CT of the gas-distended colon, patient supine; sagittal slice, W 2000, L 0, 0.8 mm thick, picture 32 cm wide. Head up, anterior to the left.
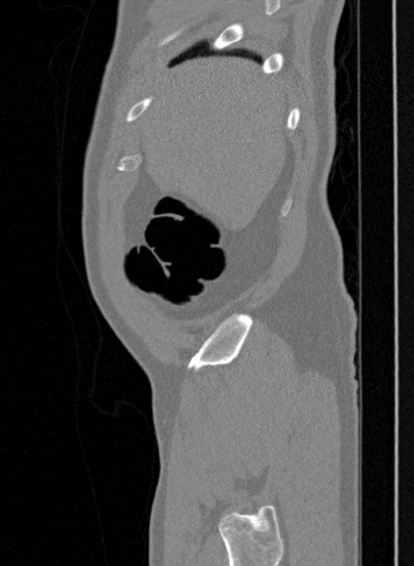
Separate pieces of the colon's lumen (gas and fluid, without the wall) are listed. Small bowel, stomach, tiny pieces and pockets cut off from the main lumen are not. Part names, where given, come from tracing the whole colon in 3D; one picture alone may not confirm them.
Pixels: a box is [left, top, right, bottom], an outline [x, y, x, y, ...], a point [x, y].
The plane lies 13 cm right of the midline. The open lumen of the colon shows in one place.
Ascending colon near the cecum at outline [164, 198, 180, 202, 214, 226, 218, 239, 209, 247, 220, 249, 224, 261, 218, 275, 198, 277, 201, 290, 180, 302, 141, 289, 131, 281, 125, 268, 131, 250, 135, 248, 139, 254, 140, 247, 145, 247, 164, 275, 170, 276, 166, 266, 172, 263, 160, 258, 145, 235, 154, 218, 185, 218, 173, 212, 155, 213]: 3.7 cm wide, filled with gas.